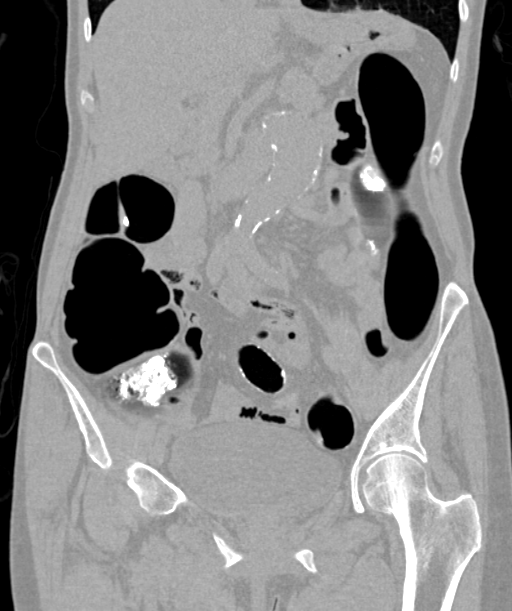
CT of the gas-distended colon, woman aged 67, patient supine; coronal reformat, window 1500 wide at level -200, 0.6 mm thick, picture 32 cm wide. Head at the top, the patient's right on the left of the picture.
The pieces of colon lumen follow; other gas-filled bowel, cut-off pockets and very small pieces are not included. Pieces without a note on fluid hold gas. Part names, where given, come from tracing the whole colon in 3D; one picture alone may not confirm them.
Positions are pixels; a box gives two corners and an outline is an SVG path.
9 separate pieces of colon lumen.
Upper cecum or lowest ascending colon, on the patient's right, at x1=64 y1=238 x2=178 y2=373: 5.4 cm wide. Right colic (hepatic) flexure, on the patient's right, at x1=86 y1=182 x2=118 y2=234: 1.8 cm wide. Cecum, on the patient's right, at outline M165 353L179 357L174 361L189 370L180 375L181 379L175 387L159 397L161 405L171 407L167 413H136L129 406L113 399L112 384L116 381L113 379L116 376Z: 2.6 cm wide, both gas and fluid. Right colic (hepatic) flexure, on the patient's right, at x1=118 y1=175 x2=173 y2=241: 3.0 cm wide, gas, with bright residue at its wall. Sigmoid colon, near the midline, at x1=240 y1=345 x2=281 y2=391: 1.8 cm wide, gas-filled; some tagged residue lies along the wall. Sigmoid colon, on the patient's left, at x1=308 y1=400 x2=353 y2=448: 2.1 cm wide. Transverse colon, on the patient's left, at outline M363 168L374 169L377 176L384 182L379 194L385 206V214L383 228L379 240L376 242L378 250L376 253H372L367 245L372 237L359 217L354 194L358 187L357 171Z: 1.7 cm wide, both gas and fluid. Descending colon running into the splenic flexure, on the patient's left, at x1=359 y1=53 x2=424 y2=187: 3.7 cm wide. Descending colon near the sigmoid colon, on the patient's left, at x1=385 y1=214 x2=437 y2=339: 3.3 cm wide.